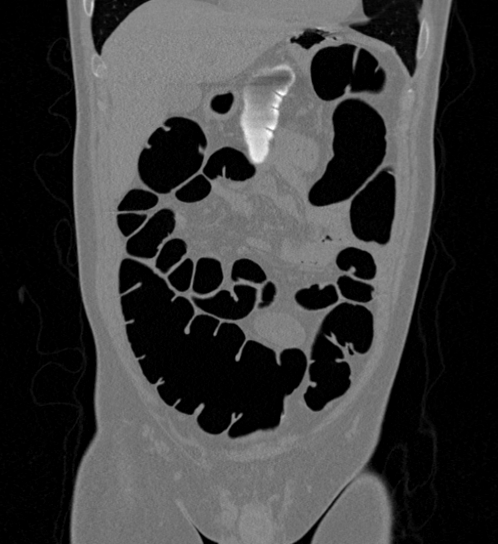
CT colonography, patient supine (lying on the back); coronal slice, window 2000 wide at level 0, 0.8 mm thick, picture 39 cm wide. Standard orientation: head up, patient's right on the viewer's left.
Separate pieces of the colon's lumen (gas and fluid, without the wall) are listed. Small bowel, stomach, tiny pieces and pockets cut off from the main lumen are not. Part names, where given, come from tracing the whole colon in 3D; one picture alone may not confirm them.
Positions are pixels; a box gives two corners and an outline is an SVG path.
7 separate pieces of colon lumen.
1. Loop of colon, across the midline: outline M124 259L162 279L174 294L171 302L182 297L190 303L186 335L201 315L218 321L214 337L222 324L236 325L244 335L236 362L250 340L271 349L278 366L284 350L303 353L302 377L283 395L276 425L232 436L230 428L243 415L233 411L227 426L213 433L198 422L203 402L190 414L175 407L180 398L165 402L157 388L163 377L149 381L139 362L146 354L136 357L128 338L127 325L135 320H125L121 297L142 282L120 292Z; 5.5 cm wide; gas-filled, no fluid.
2. Loop of colon, on the patient's right: x1=138 y1=118 x2=205 y2=193; 3.8 cm wide; no fluid.
3. Loop of colon, near the midline: outline M281 66L290 68L293 79L279 102L268 154L264 160L256 161L243 138L240 124L246 106L243 81L262 68Z; 3.1 cm wide; about 90% fluid, contrast-tagged, about 510 HU, fluid at x1=241 y1=69 x2=293 y2=156.
4. Loop of colon, on the patient's left: outline M342 303L360 305L370 312L371 340L367 349L361 352L351 341L342 345L332 331L330 335L323 334L341 351L342 358L337 357L334 361L348 365L349 384L341 394L314 410L307 405L304 396L309 386L317 385L310 376V366L315 362L312 359L313 345L326 317Z; 2.8 cm wide; gas-filled, no fluid.
5. Loop of colon, on the patient's left: outline M347 99L362 101L381 118L385 131L384 154L347 198L316 205L310 201L309 193L335 155L333 115Z; 4.0 cm wide; gas only.
6. Loop of colon, on the patient's left: x1=311 y1=44 x2=384 y2=99; 3.2 cm wide; gas only.
7. Loop of colon, on the patient's left: x1=350 y1=171 x2=394 y2=243; 3.3 cm wide; gas-filled, no fluid.